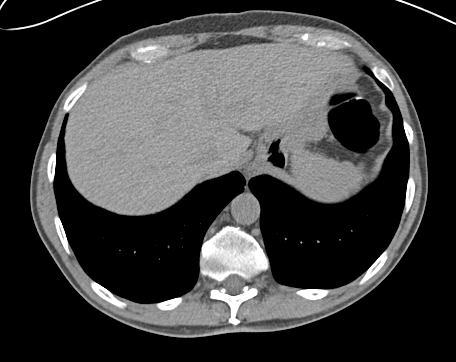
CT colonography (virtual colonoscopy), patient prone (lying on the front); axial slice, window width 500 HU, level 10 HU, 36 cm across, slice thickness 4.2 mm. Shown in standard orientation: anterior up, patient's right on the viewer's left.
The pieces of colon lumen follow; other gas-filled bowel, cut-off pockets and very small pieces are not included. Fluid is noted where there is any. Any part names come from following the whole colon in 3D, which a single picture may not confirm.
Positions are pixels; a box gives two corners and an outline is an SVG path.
The slice lies about 16 cm above the iliac crests. One piece of colon lumen.
1. Splenic flexure, on the patient's left: x1=330 y1=100 x2=377 y2=148; 3.2 cm wide.
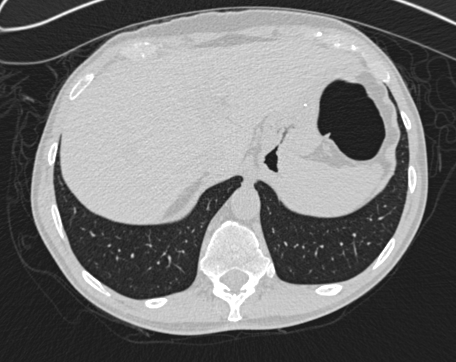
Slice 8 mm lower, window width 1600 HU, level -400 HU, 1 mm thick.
The open lumen of the colon shows in one place.
1. Splenic flexure, on the patient's left: x1=318 y1=81 x2=384 y2=159; 4.0 cm wide.
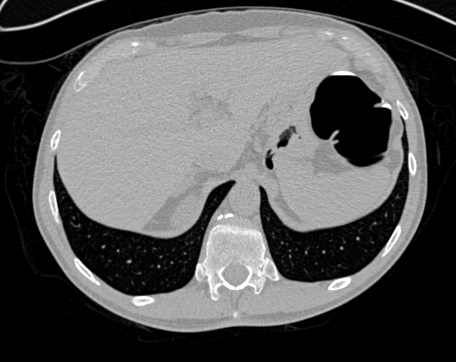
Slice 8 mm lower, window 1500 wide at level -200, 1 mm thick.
One piece of colon lumen.
1. Splenic flexure, on the patient's left: x1=310 y1=71 x2=390 y2=165; 4.3 cm wide; under 5% fluid, tagged bright, near 790 HU, up to 4 mm deep, fluid at x1=332 y1=71 x2=352 y2=75 and x1=381 y1=104 x2=390 y2=109.